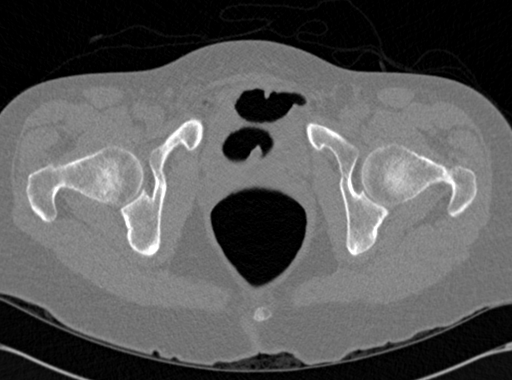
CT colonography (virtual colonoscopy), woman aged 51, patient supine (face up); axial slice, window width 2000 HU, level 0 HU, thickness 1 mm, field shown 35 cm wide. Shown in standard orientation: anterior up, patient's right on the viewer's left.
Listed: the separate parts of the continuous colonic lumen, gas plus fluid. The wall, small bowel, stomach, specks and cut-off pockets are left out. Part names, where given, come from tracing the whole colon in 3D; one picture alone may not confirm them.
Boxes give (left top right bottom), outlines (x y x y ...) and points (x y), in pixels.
Height: about 17 cm below the iliac crests. One piece of colon lumen.
1. Rectum, near the midline: (211 190 305 284); 5.6 cm wide; gas only.